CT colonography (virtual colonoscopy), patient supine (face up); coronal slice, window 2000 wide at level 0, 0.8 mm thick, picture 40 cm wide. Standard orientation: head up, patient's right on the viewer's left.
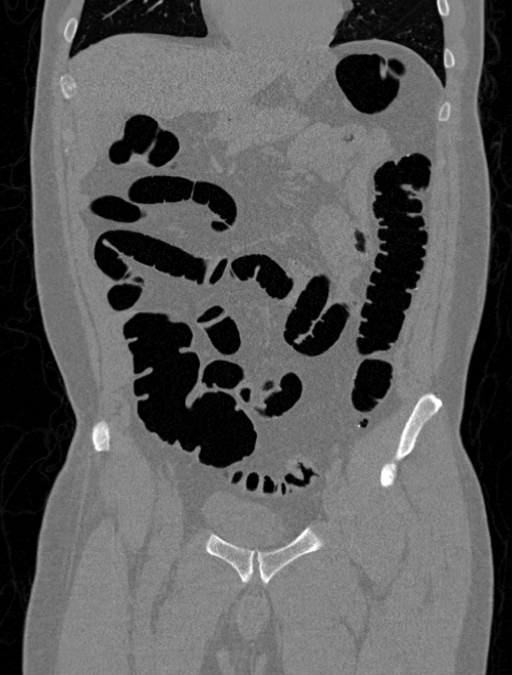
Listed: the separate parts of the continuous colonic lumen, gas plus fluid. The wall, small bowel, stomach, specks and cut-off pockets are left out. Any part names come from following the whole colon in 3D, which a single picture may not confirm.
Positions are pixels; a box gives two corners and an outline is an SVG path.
Colon lumen: 9 pieces.
Colon, on the patient's right, at outline M138 115L149 117L156 122V136L160 130L167 131L177 140L178 149L169 160L161 165H154L149 158L155 148L156 137L142 153L132 150L124 162L117 163L110 158L111 146L123 139L127 121Z: 2.4 cm wide, filled with gas. Colon, on the patient's right, at outline M138 313L164 314L170 323L188 327L189 345L179 346L177 351L195 353L199 364L184 406L190 410L197 398L209 392L231 396L233 409L242 411L256 435L248 455L225 466L207 464L200 460V445L189 451L177 438L171 444L147 428L138 413V402L147 399L149 393L137 395L134 382L154 369L148 366L134 371V354L129 344L138 337L126 338L124 334L125 324Z: 4.2 cm wide, no fluid. Colon, near the midline, at x1=247 y1=473 x2=257 y2=490: 0.8 cm wide, gas only. Colon, near the midline, at x1=264 y1=476 x2=273 y2=492: 0.7 cm wide, no fluid. Colon, on the patient's left, at x1=285 y1=464 x2=313 y2=485: 0.6 cm wide, gas-filled, no fluid. Colon, on the patient's left, at x1=336 y1=54 x2=398 y2=113: 3.2 cm wide, filled with gas. Colon, on the patient's left, at x1=352 y1=360 x2=391 y2=411: 2.5 cm wide, no fluid. Colon, on the patient's left, at outline M414 154L429 161L427 184L399 187L421 204L420 211L405 214L423 221L417 227L426 234L422 266L414 271L415 286L404 289L410 300L394 341L363 353L357 340L365 337L361 322L368 321L362 309L373 302L367 289L376 285L373 271L382 270L377 255L389 254L378 236L389 227L374 211L376 196L382 195L375 174L385 163L396 166Z: 2.8 cm wide, no fluid. Colon, on the patient's left, at x1=389 y1=59 x2=403 y2=74: 0.8 cm wide, gas only.